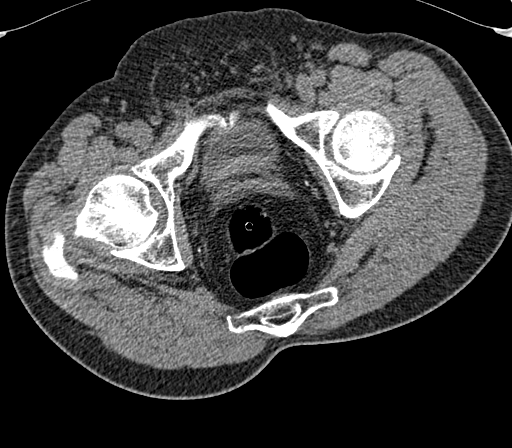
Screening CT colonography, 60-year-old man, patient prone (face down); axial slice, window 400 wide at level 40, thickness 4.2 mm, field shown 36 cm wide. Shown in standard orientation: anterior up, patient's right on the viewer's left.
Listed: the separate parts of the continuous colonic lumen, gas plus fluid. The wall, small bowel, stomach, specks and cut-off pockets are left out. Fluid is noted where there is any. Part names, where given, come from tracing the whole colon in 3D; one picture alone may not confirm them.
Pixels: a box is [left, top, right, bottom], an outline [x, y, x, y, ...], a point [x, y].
The slice lies about 14 cm below the top of the iliac crests. 2 separate pieces of colon lumen.
1. Rectum, near the midline: outline [285, 235, 296, 237, 306, 250, 306, 266, 301, 276, 263, 294, 249, 296, 242, 293, 232, 280, 234, 264, 240, 259, 264, 251]; 3.0 cm wide.
2. Rectum, near the midline: outline [247, 210, 250, 210, 252, 213, 254, 211, 256, 212, 259, 218, 266, 221, 268, 233, 259, 241, 238, 248, 232, 234, 232, 226, 234, 224, 233, 221, 239, 214, 243, 212, 246, 213]; 2.2 cm wide.